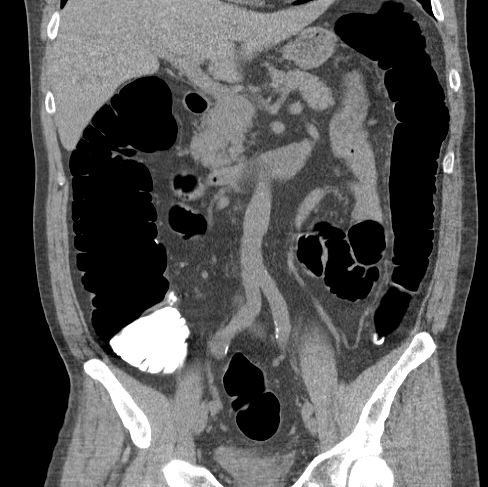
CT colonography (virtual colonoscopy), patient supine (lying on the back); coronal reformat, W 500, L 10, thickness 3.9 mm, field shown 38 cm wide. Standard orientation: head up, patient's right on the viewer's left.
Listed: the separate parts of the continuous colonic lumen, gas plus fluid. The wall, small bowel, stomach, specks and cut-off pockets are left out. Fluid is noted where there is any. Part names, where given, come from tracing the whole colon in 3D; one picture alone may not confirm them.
Pixels: a box is [left, top, right, bottom], an outline [x, y, x, y, ...], a point [x, y].
6 separate pieces of colon lumen.
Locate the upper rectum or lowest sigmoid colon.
Near the midline, outline [240, 356, 260, 373, 261, 389, 255, 395, 237, 406, 234, 402, 241, 395, 239, 393, 230, 394, 228, 392, 224, 377, 235, 357], 2.5 cm wide; near the midline, [237, 393, 278, 439], 2.6 cm wide.
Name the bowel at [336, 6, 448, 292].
Descending colon running into the splenic flexure, 3.8 cm wide.
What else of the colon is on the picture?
Right colic (hepatic) flexure running into the ascending colon, on the patient's right, outline [145, 78, 168, 88, 174, 140, 162, 148, 148, 143, 150, 150, 128, 142, 107, 149, 119, 166, 130, 161, 148, 172, 151, 188, 136, 191, 150, 195, 141, 204, 150, 204, 155, 213, 145, 221, 154, 225, 151, 240, 164, 252, 161, 276, 167, 288, 106, 339, 111, 331, 100, 335, 95, 328, 97, 294, 87, 288, 87, 270, 79, 266, 78, 257, 89, 252, 77, 247, 76, 237, 88, 232, 77, 233, 74, 225, 82, 217, 73, 218, 73, 204, 87, 200, 75, 199, 73, 179, 91, 173, 74, 174, 71, 159, 76, 150, 94, 155, 78, 146, 93, 143, 86, 130, 107, 139, 95, 117, 106, 106, 120, 123, 112, 99, 116, 95, 122, 106, 121, 90], 5.9 cm wide.
Cecum, on the patient's right, [111, 307, 188, 372], 4.3 cm wide, filled with fluid, tagged (1020 HU).
Descending colon near the sigmoid colon, on the patient's left, outline [393, 290, 403, 292, 408, 298, 404, 303, 403, 310, 394, 325, 392, 327, 382, 329, 379, 327, 376, 317, 382, 308, 384, 299], 1.7 cm wide, a trace of fluid.